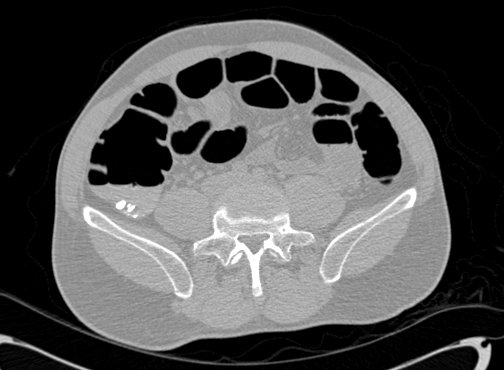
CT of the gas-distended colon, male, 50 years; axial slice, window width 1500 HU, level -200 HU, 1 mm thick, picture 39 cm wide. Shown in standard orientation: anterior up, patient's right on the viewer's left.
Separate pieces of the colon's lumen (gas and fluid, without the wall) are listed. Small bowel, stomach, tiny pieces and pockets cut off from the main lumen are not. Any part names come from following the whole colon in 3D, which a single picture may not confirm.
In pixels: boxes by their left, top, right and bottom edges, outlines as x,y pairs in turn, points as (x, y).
Position: supine (lying on the back), as the fluid layers on the back side.
Height: about 2 cm below the iliac crests. The open lumen of the colon shows in 3 places.
1. Upper cecum or lowest ascending colon, on the patient's right: (l=89, t=109, r=171, b=219); 4.5 cm wide; 30% of it is fluid, up to 30 mm deep, fluid at (l=89, t=182, r=163, b=219).
2. Cecum, on the patient's right: (l=131, t=83, r=175, b=115); 2.2 cm wide; gas only.
3. Junction of the sigmoid and descending colon, on the patient's left: outline (369,102,378,107,382,112,378,116,386,118,396,135,400,165,394,174,372,176,364,166,363,155,367,150,362,149,358,143,355,131,359,125,357,123,353,125,352,117,360,113); 2.8 cm wide; gas only.